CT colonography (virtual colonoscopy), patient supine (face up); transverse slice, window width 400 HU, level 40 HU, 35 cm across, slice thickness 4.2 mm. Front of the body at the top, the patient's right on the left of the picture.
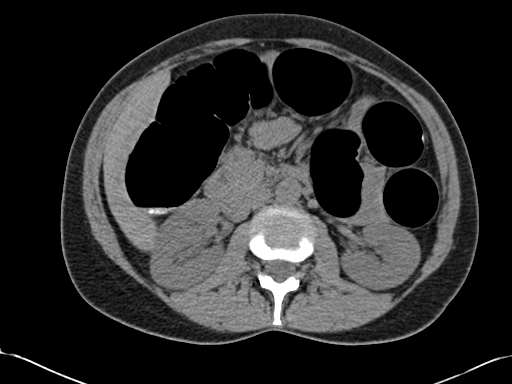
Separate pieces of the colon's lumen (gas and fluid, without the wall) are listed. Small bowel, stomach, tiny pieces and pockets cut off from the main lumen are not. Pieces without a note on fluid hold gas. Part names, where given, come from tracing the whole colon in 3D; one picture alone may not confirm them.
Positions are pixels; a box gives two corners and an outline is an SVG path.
Level: about 7 cm above the iliac crests. 5 separate pieces of colon lumen.
1. Transverse colon running into the hepatic flexure, on the patient's right: outline M237 51L254 58L262 68L267 96L262 102L253 103L248 90L247 106L233 122L211 112L226 127L227 136L213 167L187 198L174 205L136 203L127 184L128 166L143 134L153 128V123L164 124L157 118L164 94L203 66H211L217 72L215 61Z; 5.0 cm wide.
2. Transverse colon, near the midline: x1=275 y1=50 x2=349 y2=113; 4.0 cm wide.
3. Sigmoid colon, on the patient's left: x1=312 y1=133 x2=361 y2=214; 3.1 cm wide.
4. Transverse colon, on the patient's left: x1=364 y1=104 x2=421 y2=165; 3.6 cm wide.
5. Descending colon, on the patient's left: x1=385 y1=170 x2=436 y2=225; 3.5 cm wide.